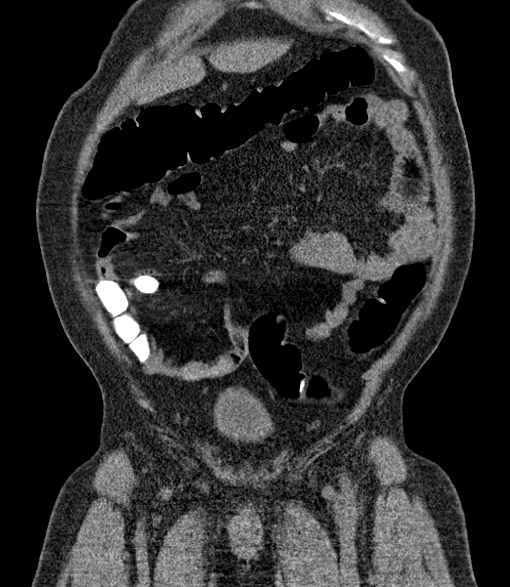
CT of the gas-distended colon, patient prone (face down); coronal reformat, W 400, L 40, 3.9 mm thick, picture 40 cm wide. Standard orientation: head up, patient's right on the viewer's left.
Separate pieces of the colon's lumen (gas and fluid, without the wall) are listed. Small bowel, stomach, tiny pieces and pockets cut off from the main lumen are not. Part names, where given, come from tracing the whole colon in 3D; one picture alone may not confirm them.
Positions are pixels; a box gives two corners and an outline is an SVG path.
The open lumen of the colon shows in 6 places.
1. Transverse colon, across the midline: outline M356 49L368 61V80L353 82L348 69L346 85L329 91L325 84L323 96L311 105L304 102L298 108L292 105L282 109L278 122L266 117L244 140L218 154L195 161L187 147L184 162L167 167L157 179L130 183L101 196L87 194V183L103 139L116 129L122 133L123 125L130 120L139 129L142 112L188 106L202 120V110L211 104L224 115L233 107H241L254 92L261 94L272 86L279 88L313 61H325Z; 4.2 cm wide; filled with gas.
2. Cecum, on the patient's right: outline M103 282H109L117 286L125 296L127 304L124 309L117 312L116 314L115 312L109 310L106 307L98 294L97 287Z; 1.7 cm wide; fluid-filled, almost no gas, tagged (1580 HU).
3. Cecum, on the patient's right: outline M123 317L132 321L139 329L138 335L145 338L148 345V350L144 357H140L130 347V343L120 336L117 332L116 320Z; 1.5 cm wide; fluid-filled, almost no gas, contrast-tagged, about 1520 HU.
4. Cecum, on the patient's right: x1=135 y1=278 x2=157 y2=291; 1.1 cm wide; filled with fluid, tagged bright, near 1330 HU.
5. Sigmoid colon, near the midline: outline M269 322L279 329L278 345L288 346L296 353L298 368L296 374L302 376L297 381L295 392L282 391L253 357L250 344L253 330Z; 2.6 cm wide; gas, with bright residue at its wall.
6. Sigmoid colon, on the patient's left: outline M404 267H412L419 272L420 286L401 308L395 309V321L383 337L373 343L359 344L351 333L352 328L356 323H362L361 313L369 302L375 300L383 306L391 307L382 301V290L396 280L397 271Z; 2.3 cm wide; almost all gas.